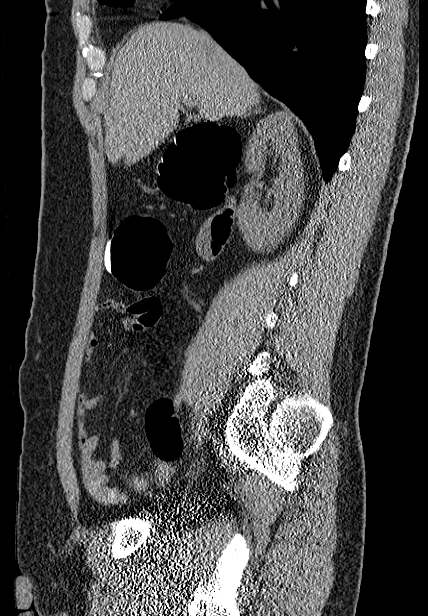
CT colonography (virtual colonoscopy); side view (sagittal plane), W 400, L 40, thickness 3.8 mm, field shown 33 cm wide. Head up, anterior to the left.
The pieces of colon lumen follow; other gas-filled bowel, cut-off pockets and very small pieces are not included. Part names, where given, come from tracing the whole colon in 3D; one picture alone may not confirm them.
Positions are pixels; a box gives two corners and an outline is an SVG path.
Position: prone (face down), as the fluid layers on the front side.
The plane lies 5 cm right of the midline. Colon lumen: 3 pieces.
Loop of colon at x1=105 y1=220 x2=170 y2=289: 4.1 cm wide, fluid fills about 5%, tagged (850 HU), up to 8 mm deep, fluid at x1=105 y1=239 x2=114 y2=269. Loop of colon at x1=147 y1=401 x2=178 y2=459: 2.0 cm wide, gas-filled, no fluid. Loop of colon at x1=159 y1=123 x2=239 y2=207: 4.4 cm wide, filled with gas.